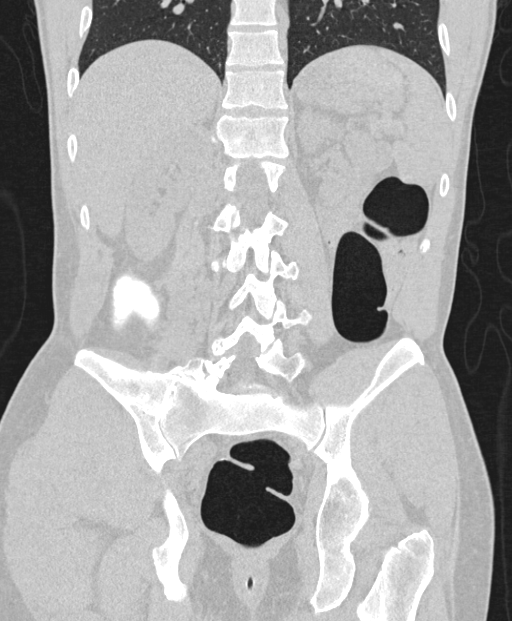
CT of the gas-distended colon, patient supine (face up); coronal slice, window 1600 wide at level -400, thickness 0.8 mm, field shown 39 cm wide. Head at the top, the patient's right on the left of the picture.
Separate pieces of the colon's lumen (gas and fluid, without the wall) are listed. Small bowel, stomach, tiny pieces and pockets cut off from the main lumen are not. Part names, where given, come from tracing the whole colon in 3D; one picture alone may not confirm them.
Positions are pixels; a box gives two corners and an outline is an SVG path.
The open lumen of the colon shows in 5 places.
1. Cecum, on the patient's right: x1=112 y1=272 x2=159 y2=328; 2.9 cm wide; filled with fluid, tagged (820 HU).
2. Rectum near the sigmoid colon, across the midline: x1=201 y1=440 x2=294 y2=545; 4.9 cm wide; gas-filled, no fluid.
3. Descending colon, on the patient's left: x1=332 y1=232 x2=386 y2=340; 4.0 cm wide; gas-filled, no fluid.
4. Descending colon, on the patient's left: x1=363 y1=178 x2=427 y2=234; 3.6 cm wide; gas only.
5. Descending colon, on the patient's left: x1=365 y1=225 x2=384 y2=238; 0.6 cm wide; no fluid.